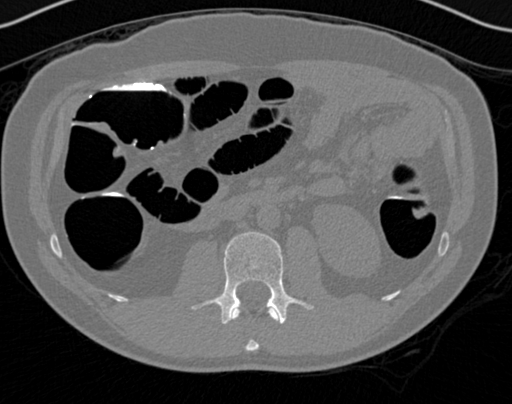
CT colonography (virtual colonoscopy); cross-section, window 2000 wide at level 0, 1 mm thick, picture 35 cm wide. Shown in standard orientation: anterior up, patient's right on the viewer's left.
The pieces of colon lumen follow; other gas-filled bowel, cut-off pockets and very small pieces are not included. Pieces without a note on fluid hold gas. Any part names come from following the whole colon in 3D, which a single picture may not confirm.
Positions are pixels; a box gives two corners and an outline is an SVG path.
Position: prone (lying on the front), as the fluid layers on the anterior side.
Level: about 8 cm above the top of the iliac crests. 5 separate pieces of colon lumen.
1. Transverse colon, on the patient's right: x1=65 y1=126 x2=124 y2=192; 3.4 cm wide.
2. Ascending colon, on the patient's right: x1=65 y1=197 x2=142 y2=269; 4.6 cm wide; gas-filled; some tagged residue lies along the wall.
3. Transverse colon, on the patient's right: outline M135 82L159 84L170 98L180 102L182 124L177 135L140 148L136 137L129 143L124 142L104 120L73 119L80 107L102 88Z; 4.0 cm wide; about 10% fluid, tagged bright, near 1240 HU, up to 8 mm deep, fluid at x1=101 y1=82 x2=166 y2=92.
4. Descending colon, on the patient's left: x1=380 y1=200 x2=434 y2=257; 2.6 cm wide; gas, with bright residue at its wall.
5. Transverse colon, on the patient's left: x1=394 y1=166 x2=412 y2=182; 0.9 cm wide.